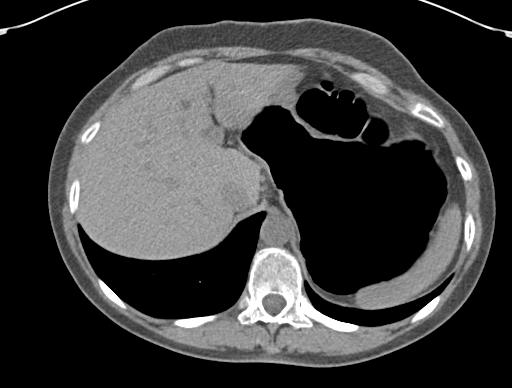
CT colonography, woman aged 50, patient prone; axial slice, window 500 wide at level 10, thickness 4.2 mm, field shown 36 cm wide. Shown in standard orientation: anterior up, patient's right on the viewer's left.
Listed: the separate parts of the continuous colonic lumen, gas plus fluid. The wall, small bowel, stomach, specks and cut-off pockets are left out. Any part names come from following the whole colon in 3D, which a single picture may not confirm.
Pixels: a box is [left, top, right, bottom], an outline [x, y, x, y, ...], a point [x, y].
Height: about 16 cm above the iliac crests. Colon lumen: 2 pieces.
1. Splenic flexure, on the patient's left: [298, 91, 364, 136]; 2.4 cm wide; gas-filled, no fluid.
2. Splenic flexure, on the patient's left: [364, 123, 383, 140]; 1.2 cm wide; gas-filled, no fluid.
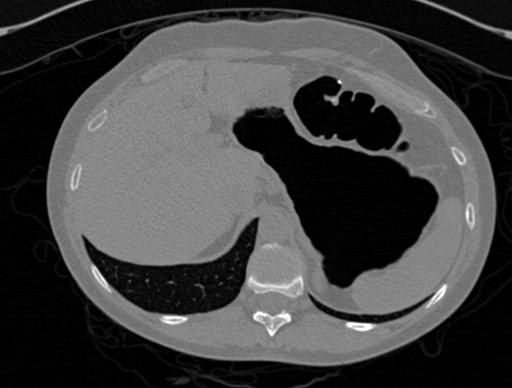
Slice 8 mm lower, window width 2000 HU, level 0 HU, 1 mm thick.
The open lumen of the colon shows in one place.
1. Splenic flexure, on the patient's left: outline [322, 77, 330, 77, 340, 85, 335, 94, 322, 94, 323, 100, 332, 106, 337, 106, 340, 96, 349, 91, 351, 102, 357, 93, 371, 96, 374, 101, 369, 109, 371, 113, 380, 106, 392, 113, 400, 130, 389, 148, 371, 149, 361, 145, 355, 137, 341, 139, 334, 132, 326, 138, 324, 134, 314, 135, 307, 128, 297, 112, 294, 98, 302, 87]; 2.6 cm wide; no fluid.
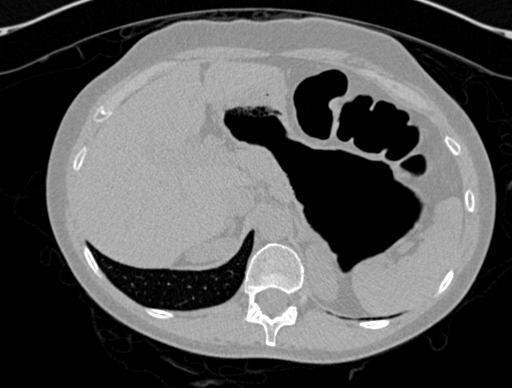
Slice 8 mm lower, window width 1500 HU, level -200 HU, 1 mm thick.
3 separate pieces of colon lumen.
1. Splenic flexure, on the patient's left: outline [330, 70, 337, 70, 345, 76, 346, 89, 343, 94, 334, 96, 327, 102, 331, 112, 331, 124, 328, 136, 320, 138, 305, 132, 299, 123, 294, 94, 304, 80]; 2.4 cm wide; gas-filled, no fluid.
2. Descending colon running into the splenic flexure, on the patient's left: [337, 96, 418, 159]; 2.9 cm wide; gas only.
3. Descending colon near the splenic flexure, on the patient's left: [401, 155, 424, 173]; 1.2 cm wide; filled with gas.